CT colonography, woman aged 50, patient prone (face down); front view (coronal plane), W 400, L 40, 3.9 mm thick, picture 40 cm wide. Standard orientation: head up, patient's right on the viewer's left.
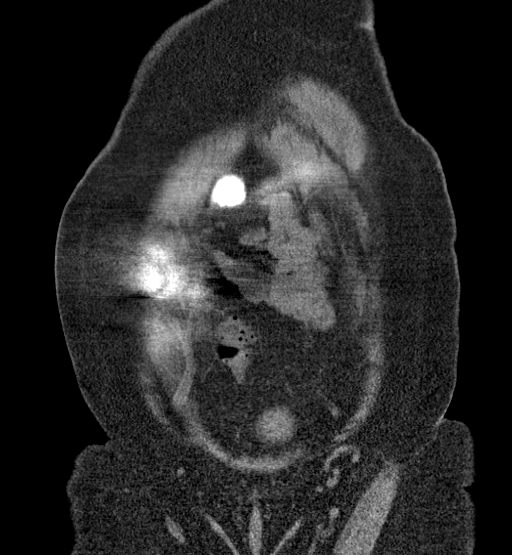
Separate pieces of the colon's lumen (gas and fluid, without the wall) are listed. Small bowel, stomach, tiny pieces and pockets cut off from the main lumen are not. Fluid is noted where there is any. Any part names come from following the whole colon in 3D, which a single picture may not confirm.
Pixels: a box is [left, top, right, bottom], an outline [x, y, x, y, ...], a point [x, y].
One piece of colon lumen.
| Part | Side | Place | Width | Content |
| --- | --- | --- | --- | --- |
| transverse colon | near the midline | [213, 179, 244, 204] | 2.0 cm | filled with fluid, tagged (1150 HU) |